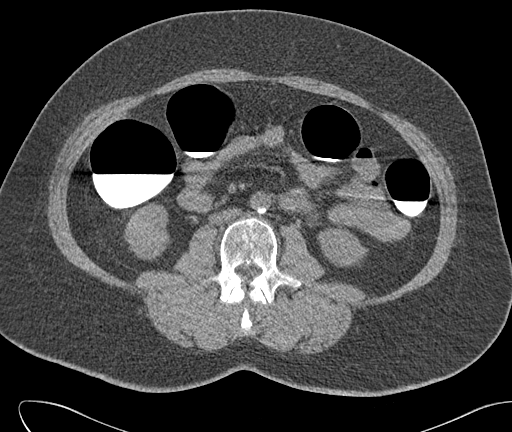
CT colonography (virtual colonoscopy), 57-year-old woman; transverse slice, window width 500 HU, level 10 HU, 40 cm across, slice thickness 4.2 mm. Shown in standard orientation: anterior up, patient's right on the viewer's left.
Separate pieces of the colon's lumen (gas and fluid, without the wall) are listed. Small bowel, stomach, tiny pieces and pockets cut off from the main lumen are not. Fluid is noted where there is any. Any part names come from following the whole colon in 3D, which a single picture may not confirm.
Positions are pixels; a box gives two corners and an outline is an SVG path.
Patient supine: fluid settles along the back wall.
Height: about 6 cm above the top of the iliac crests. The open lumen of the colon shows in 5 places.
Ascending colon, on the patient's right, at x1=91 y1=121 x2=175 y2=207: 6.1 cm wide, about 35% fluid, tagged bright, near 860 HU, up to 29 mm deep, fluid at x1=94 y1=171 x2=172 y2=207. Transverse colon, on the patient's right, at x1=168 y1=85 x2=223 y2=157: 4.0 cm wide, 5% of it is fluid, contrast-tagged, about 890 HU, up to 6 mm deep, fluid at x1=186 y1=150 x2=213 y2=157. Transverse colon, near the midline, at x1=222 y1=97 x2=231 y2=115: 0.4 cm wide. Transverse colon, on the patient's left, at x1=303 y1=106 x2=358 y2=161: 4.0 cm wide, under 5% fluid, tagged bright, near 730 HU, up to 5 mm deep, fluid at x1=317 y1=156 x2=334 y2=161. Descending colon, on the patient's left, at x1=387 y1=160 x2=428 y2=217: 3.2 cm wide, about 25% fluid, tagged (950 HU), up to 16 mm deep, fluid at x1=394 y1=198 x2=425 y2=217.
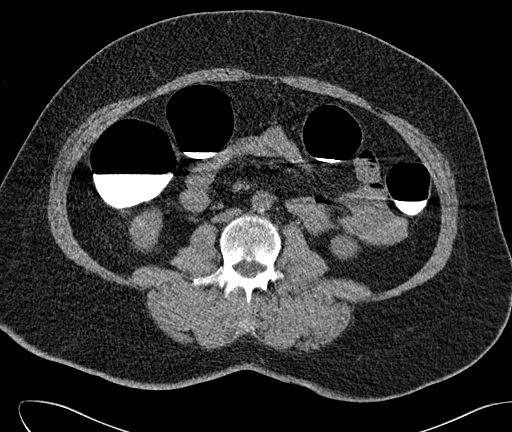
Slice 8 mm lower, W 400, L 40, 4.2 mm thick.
The open lumen of the colon shows in 4 places.
Ascending colon, on the patient's right, at x1=92 y1=121 x2=169 y2=206: 5.2 cm wide, about 40% fluid, tagged bright, near 860 HU, up to 27 mm deep, fluid at x1=94 y1=172 x2=165 y2=206. Transverse colon, on the patient's right, at x1=168 y1=86 x2=232 y2=158: 4.7 cm wide, fluid fills about 5%, tagged bright, near 910 HU, up to 6 mm deep, fluid at x1=185 y1=151 x2=216 y2=158. Transverse colon, on the patient's left, at x1=304 y1=107 x2=360 y2=162: 4.1 cm wide, 5% of it is fluid, tagged (820 HU), up to 5 mm deep, fluid at x1=317 y1=157 x2=339 y2=162. Descending colon, on the patient's left, at x1=387 y1=165 x2=428 y2=215: 3.0 cm wide, about 25% fluid, contrast-tagged, about 940 HU, up to 14 mm deep, fluid at x1=395 y1=198 x2=425 y2=215.
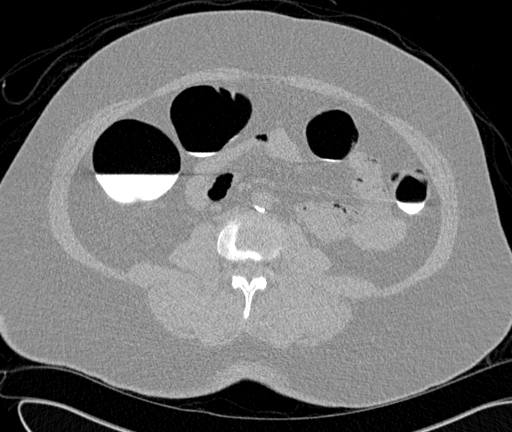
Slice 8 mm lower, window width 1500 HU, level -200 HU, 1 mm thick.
Colon lumen: 4 pieces.
Ascending colon, on the patient's right, at x1=93 y1=120 x2=179 y2=202: 6.1 cm wide, 35% of it is fluid, contrast-tagged, about 820 HU, up to 24 mm deep, fluid at x1=97 y1=172 x2=176 y2=202. Transverse colon, on the patient's right, at x1=171 y1=86 x2=251 y2=156: 4.7 cm wide, a little fluid, tagged (830 HU), up to 4 mm deep, fluid at x1=191 y1=152 x2=214 y2=156. Transverse colon, on the patient's left, at x1=306 y1=110 x2=357 y2=162: 3.5 cm wide. Descending colon, on the patient's left, at x1=396 y1=176 x2=425 y2=215: 2.2 cm wide, about 35% fluid, tagged (840 HU), up to 13 mm deep, fluid at x1=397 y1=199 x2=423 y2=215.